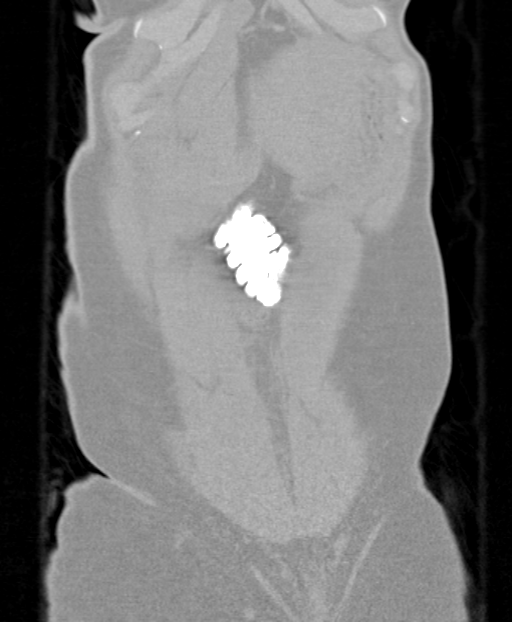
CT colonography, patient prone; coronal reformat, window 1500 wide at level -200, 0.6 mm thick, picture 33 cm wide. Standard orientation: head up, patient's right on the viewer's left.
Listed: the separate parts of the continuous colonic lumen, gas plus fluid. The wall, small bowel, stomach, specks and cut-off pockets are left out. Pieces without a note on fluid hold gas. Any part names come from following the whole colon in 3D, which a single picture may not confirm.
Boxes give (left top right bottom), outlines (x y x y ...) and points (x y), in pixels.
One piece of colon lumen.
1. Transverse colon, near the midline: outline (241 206 249 206 252 216 263 216 289 250 286 263 277 276 280 297 273 305 263 305 255 295 248 294 246 284 237 280 238 262 231 266 226 248 216 246 214 241 220 226 225 225); 3.2 cm wide; fluid-filled, almost no gas, contrast-tagged, about 1650 HU.